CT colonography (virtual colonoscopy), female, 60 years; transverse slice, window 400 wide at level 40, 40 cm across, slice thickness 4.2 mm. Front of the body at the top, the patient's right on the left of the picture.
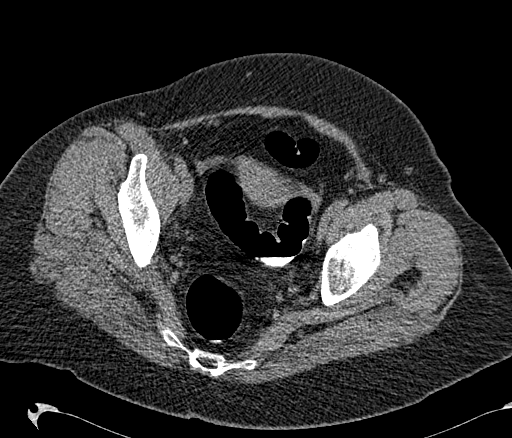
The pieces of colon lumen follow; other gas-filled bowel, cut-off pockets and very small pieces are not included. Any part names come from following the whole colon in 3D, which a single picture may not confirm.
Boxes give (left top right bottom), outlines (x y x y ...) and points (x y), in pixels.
The fluid lies against the back wall of the bowel, so the patient is supine.
The slice lies about 10 cm below the iliac crests. 2 separate pieces of colon lumen.
1. Rectum: (187 277 239 337); 3.7 cm wide; gas only.
2. Sigmoid colon, across the midline: outline (220 174 230 178 239 188 245 215 243 220 253 223 259 235 268 233 276 244 282 242 279 227 290 224 284 218 286 206 294 200 304 203 308 208 305 215 307 232 292 259 280 265 268 264 242 248 222 229 207 197 210 180); 2.5 cm wide; 5% of it is fluid, tagged bright, near 640 HU, up to 9 mm deep, fluid at (256 255 294 265).
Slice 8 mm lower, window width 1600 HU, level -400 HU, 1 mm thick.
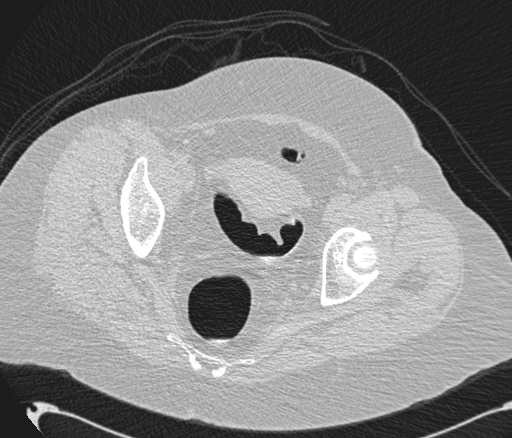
The open lumen of the colon shows in 2 places.
1. Rectum: (188 277 250 338); 4.7 cm wide; gas only.
2. Sigmoid colon, across the midline: outline (216 195 230 199 236 206 242 222 254 225 258 236 267 234 278 246 284 243 280 233 283 226 294 226 299 222 301 234 286 252 279 254 276 259 265 261 259 258 257 253 241 248 225 233 215 212); 1.9 cm wide; a little fluid, tagged bright, near 290 HU, up to 5 mm deep, fluid at (260 255 276 261).
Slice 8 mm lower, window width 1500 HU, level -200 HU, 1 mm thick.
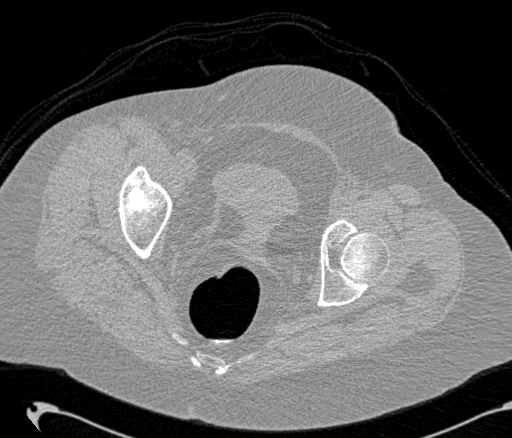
The open lumen of the colon shows in one place.
1. Rectum: (190 267 258 338); 4.7 cm wide; gas, with bright residue at its wall.